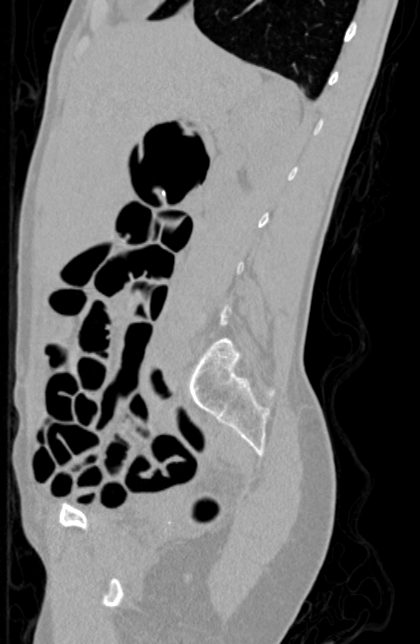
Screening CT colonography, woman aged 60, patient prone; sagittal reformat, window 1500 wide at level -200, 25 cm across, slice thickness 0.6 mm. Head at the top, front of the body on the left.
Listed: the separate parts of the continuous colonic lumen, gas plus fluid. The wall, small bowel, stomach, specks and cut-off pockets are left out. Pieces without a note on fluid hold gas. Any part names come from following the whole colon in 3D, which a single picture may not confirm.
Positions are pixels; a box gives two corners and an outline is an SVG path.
The plane lies 4 cm right of the midline. Colon lumen: 4 pieces.
Right colic (hepatic) flexure at x1=130 y1=122 x2=208 y2=205: 3.3 cm wide. Sigmoid colon at x1=152 y1=370 x2=168 y2=397: 0.6 cm wide. Sigmoid colon at outline M180 411H183L188 421L192 423L193 426L197 428L200 433L202 437L201 449H196L188 441L181 431L179 424Z: 0.8 cm wide. Rectum at x1=195 y1=500 x2=217 y2=521: 1.1 cm wide.